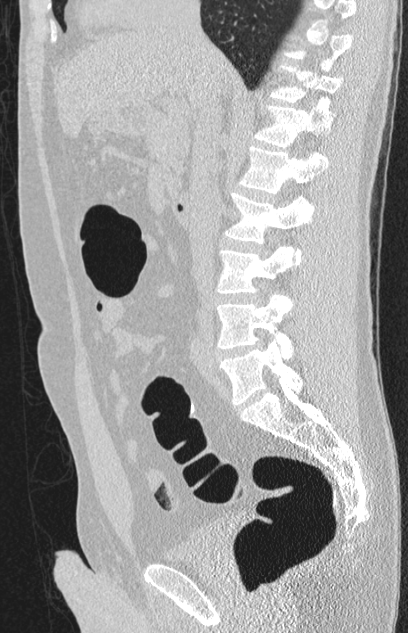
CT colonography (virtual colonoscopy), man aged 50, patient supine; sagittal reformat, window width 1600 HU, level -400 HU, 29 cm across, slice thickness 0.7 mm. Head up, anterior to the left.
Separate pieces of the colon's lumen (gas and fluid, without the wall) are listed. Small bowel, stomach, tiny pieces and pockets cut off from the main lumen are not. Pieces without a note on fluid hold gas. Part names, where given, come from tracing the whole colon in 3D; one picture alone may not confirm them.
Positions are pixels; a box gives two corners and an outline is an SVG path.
The plane lies 2 cm right of the midline. Colon lumen: 5 pieces.
1. Transverse colon: x1=81 y1=205 x2=146 y2=296; 4.3 cm wide.
2. Sigmoid colon: outline M159 377L170 378L183 388L189 398L187 417L198 421L205 439L204 448L184 462L177 461L174 453L186 443V439L166 449L158 441L153 425L161 412L156 410L147 413L142 405L146 389Z; 2.4 cm wide.
3. Sigmoid colon: outline M207 454L214 455L218 460L217 465L210 471H208L206 475L198 479L194 484L190 486L183 474L184 469Z; 1.2 cm wide.
4. Sigmoid colon: outline M224 465L231 466L235 470L237 477L230 497L222 502L206 501L198 497L194 491L205 482L215 470Z; 2.0 cm wide.
5. Rectum near the sigmoid colon: outline M270 457L297 460L320 470V476L331 488L329 504L335 527L333 538L317 553L293 563L272 581H259L250 591L237 564L236 537L254 520L271 525L273 520L257 511L258 503L280 498L294 489L291 484L267 489L255 482V463Z; 4.3 cm wide; gas, with bright residue at its wall.